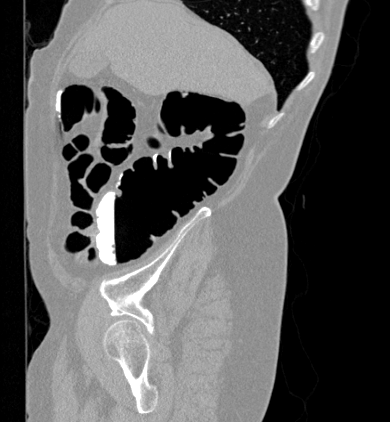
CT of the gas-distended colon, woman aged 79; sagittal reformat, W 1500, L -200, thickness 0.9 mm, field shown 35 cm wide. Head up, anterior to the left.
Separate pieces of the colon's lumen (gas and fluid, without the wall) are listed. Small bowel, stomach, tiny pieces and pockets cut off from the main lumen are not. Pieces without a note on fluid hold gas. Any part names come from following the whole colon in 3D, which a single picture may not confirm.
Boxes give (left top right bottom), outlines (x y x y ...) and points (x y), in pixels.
Patient prone: fluid settles along the anterior wall.
The plane lies 11 cm right of the midline. The open lumen of the colon shows in 3 places.
1. Transverse colon: (56 85 93 130); 2.6 cm wide; 10% of it is fluid, tagged bright, near 1000 HU, up to 8 mm deep, fluid at (56 90 64 112).
2. Stretch from the right colic (hepatic) flexure to the cecum: outline (172 92 238 104 243 127 224 134 241 134 241 146 235 154 218 153 235 158 235 165 221 184 208 176 216 189 202 190 204 196 194 199 187 213 172 209 171 228 150 233 151 244 140 255 105 263 97 247 96 208 107 191 122 190 119 175 134 172 140 158 151 158 156 170 159 155 171 169 174 148 193 153 215 135 210 124 192 133 180 125 179 134 170 134 161 110); 5.1 cm wide; fluid fills about 10%, tagged (1060 HU), up to 24 mm deep, fluid at (96 191 122 263).
3. Transverse colon running into the right colic (hepatic) flexure: (149 139 158 147); 0.7 cm wide.